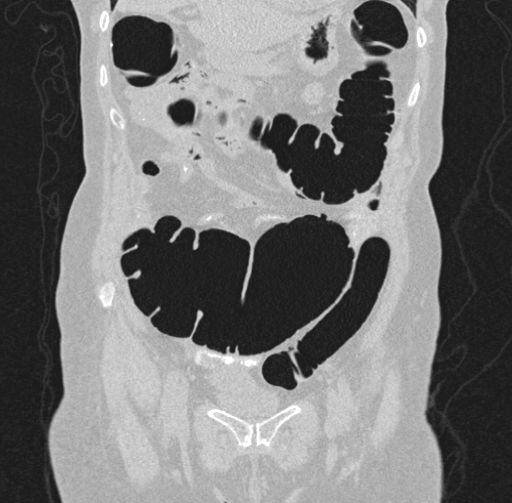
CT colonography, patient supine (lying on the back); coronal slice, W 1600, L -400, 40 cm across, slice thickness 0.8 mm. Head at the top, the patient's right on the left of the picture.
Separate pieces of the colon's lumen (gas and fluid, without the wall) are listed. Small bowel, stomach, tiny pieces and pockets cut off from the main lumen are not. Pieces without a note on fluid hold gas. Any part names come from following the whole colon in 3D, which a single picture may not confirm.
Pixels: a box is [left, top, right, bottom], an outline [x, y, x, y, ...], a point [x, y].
The open lumen of the colon shows in 8 places.
1. Colon, on the patient's right: [112, 16, 176, 86]; 4.0 cm wide.
2. Colon, across the midline: [121, 214, 353, 354]; 7.3 cm wide.
3. Colon, on the patient's right: [169, 99, 194, 124]; 1.7 cm wide.
4. Colon, near the midline: [251, 121, 261, 139]; 0.7 cm wide.
5. Colon, on the patient's left: outline [377, 62, 388, 72, 378, 79, 391, 85, 391, 93, 382, 95, 393, 101, 392, 110, 385, 111, 393, 121, 384, 132, 386, 153, 377, 178, 362, 192, 354, 187, 343, 202, 327, 203, 323, 191, 318, 199, 308, 197, 293, 182, 293, 170, 282, 169, 262, 143, 266, 127, 269, 131, 276, 116, 287, 115, 296, 124, 288, 144, 308, 124, 318, 130, 314, 149, 325, 133, 339, 155, 344, 142, 333, 132, 332, 120, 343, 115, 337, 111, 344, 100, 340, 86]; 3.6 cm wide.
6. Colon, near the midline: [262, 351, 297, 388]; 2.3 cm wide.
7. Colon, on the patient's left: outline [371, 238, 383, 240, 389, 251, 376, 298, 354, 333, 304, 376, 295, 356, 299, 352, 298, 341, 352, 287, 361, 247]; 2.5 cm wide.
8. Colon, on the patient's left: [352, 0, 407, 54]; 3.0 cm wide.